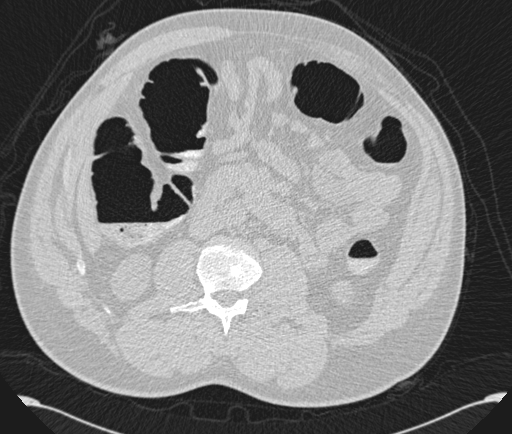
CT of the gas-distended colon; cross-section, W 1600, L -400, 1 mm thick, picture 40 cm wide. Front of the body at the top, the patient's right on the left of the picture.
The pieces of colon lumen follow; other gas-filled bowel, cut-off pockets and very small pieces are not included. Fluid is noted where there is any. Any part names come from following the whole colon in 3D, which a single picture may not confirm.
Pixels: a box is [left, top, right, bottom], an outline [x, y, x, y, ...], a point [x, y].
The fluid lies against the posterior wall of the bowel, so the patient is supine (face up).
Level: about 6 cm above the iliac crests. 7 separate pieces of colon lumen.
| Part | Side | Place | Width | Content |
| --- | --- | --- | --- | --- |
| stretch from the hepatic flexure to the cecum-ascending junction | on the patient's right | outline [112, 118, 125, 121, 124, 126, 132, 133, 127, 145, 140, 150, 139, 162, 150, 172, 150, 209, 158, 209, 166, 184, 188, 208, 180, 214, 183, 217, 177, 224, 144, 243, 121, 243, 97, 227, 98, 200, 92, 166, 108, 152, 95, 154, 95, 140, 99, 127] | 4.3 cm | about 20% fluid, untagged (90 HU), up to 24 mm deep, fluid at [97, 215, 183, 245] |
| transverse colon | on the patient's right | [140, 59, 216, 152] | 4.8 cm | gas, with bright residue at its wall |
| transverse colon near the hepatic flexure | on the patient's right | [161, 156, 180, 162] | 0.4 cm | gas |
| hepatic flexure | on the patient's right | outline [175, 175, 184, 176, 190, 181, 190, 200, 173, 182, 172, 177] | 1.1 cm | gas |
| transverse colon | on the patient's left | [292, 61, 362, 122] | 4.0 cm | gas |
| descending colon | on the patient's left | [349, 240, 376, 267] | 1.9 cm | fluid fills about 35%, near 110 HU, up to 9 mm deep, fluid at [351, 257, 373, 267] |
| transverse colon | on the patient's left | outline [386, 117, 391, 117, 399, 121, 399, 129, 405, 141, 404, 153, 397, 161, 377, 161, 370, 155, 370, 152, 365, 150, 364, 142, 369, 139, 372, 145, 374, 145, 383, 127, 382, 122] | 2.4 cm | gas |
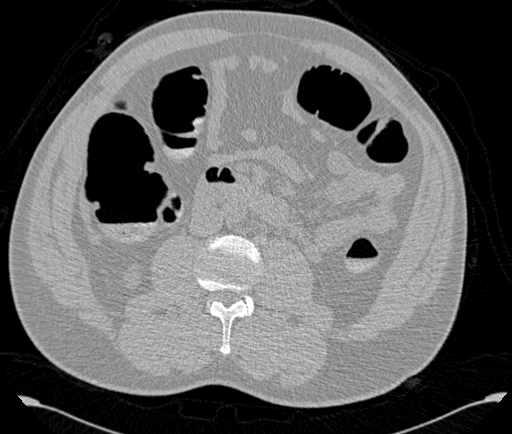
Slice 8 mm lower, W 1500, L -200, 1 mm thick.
Colon lumen: 8 pieces.
| Part | Side | Place | Width | Content |
| --- | --- | --- | --- | --- |
| ascending colon near the cecum | on the patient's right | [85, 113, 166, 243] | 4.7 cm | 10% of it is fluid, not tagged, about 90 HU, up to 18 mm deep, fluid at [99, 221, 155, 243] |
| transverse colon | on the patient's right | [152, 67, 207, 132] | 3.8 cm | gas, with bright residue at its wall |
| transverse colon near the hepatic flexure | on the patient's right | outline [163, 133, 178, 138, 195, 139, 195, 142, 191, 146, 171, 147, 164, 140] | 0.9 cm | gas-filled; some tagged residue lies along the wall |
| hepatic flexure | on the patient's right | [163, 208, 175, 221] | 0.8 cm | gas |
| transverse colon | on the patient's left | [297, 65, 370, 129] | 3.9 cm | gas |
| descending colon | on the patient's left | [347, 239, 376, 269] | 1.9 cm | fluid fills about 40%, near 120 HU, up to 10 mm deep, fluid at [348, 257, 372, 269] |
| transverse colon | on the patient's left | [358, 121, 376, 142] | 0.8 cm | gas |
| transverse colon | on the patient's left | [367, 121, 407, 161] | 2.5 cm | gas |
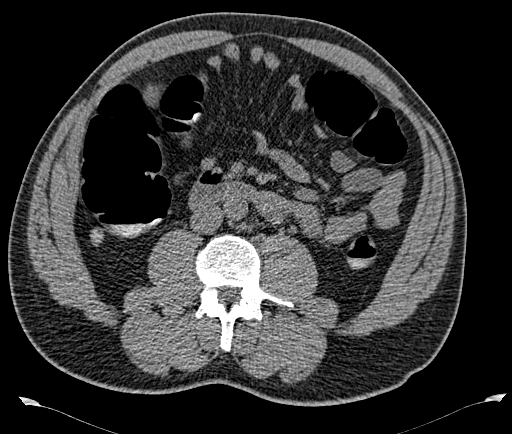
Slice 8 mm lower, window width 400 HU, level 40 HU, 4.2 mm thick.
6 separate pieces of colon lumen.
| Part | Side | Place | Width | Content |
| --- | --- | --- | --- | --- |
| stretch from the ascending colon to the cecum | on the patient's right | [83, 88, 169, 235] | 4.9 cm | about 5% fluid, near 130 HU, up to 15 mm deep, fluid at [106, 217, 159, 235] |
| transverse colon | on the patient's right | [162, 78, 200, 118] | 2.0 cm | gas-filled; some tagged residue lies along the wall |
| transverse colon | on the patient's right | [166, 120, 184, 130] | 0.6 cm | gas |
| transverse colon | on the patient's left | [308, 73, 374, 133] | 3.7 cm | gas |
| descending colon | on the patient's left | [349, 244, 374, 266] | 1.6 cm | 50% of it is fluid, near 110 HU, up to 9 mm deep, fluid at [349, 256, 371, 266] |
| transverse colon | on the patient's left | outline [382, 109, 389, 110, 392, 113, 394, 126, 398, 129, 404, 141, 405, 150, 395, 161, 380, 161, 375, 148, 368, 154, 363, 153, 354, 145, 355, 139, 371, 121, 379, 116, 379, 111] | 2.5 cm | gas |